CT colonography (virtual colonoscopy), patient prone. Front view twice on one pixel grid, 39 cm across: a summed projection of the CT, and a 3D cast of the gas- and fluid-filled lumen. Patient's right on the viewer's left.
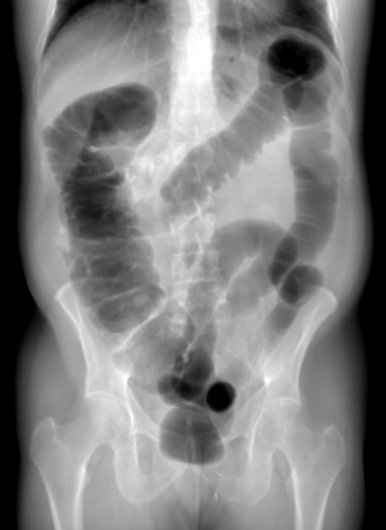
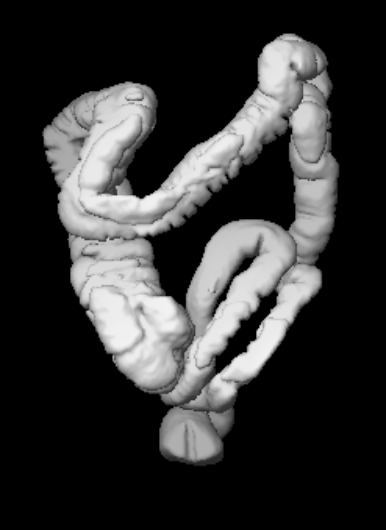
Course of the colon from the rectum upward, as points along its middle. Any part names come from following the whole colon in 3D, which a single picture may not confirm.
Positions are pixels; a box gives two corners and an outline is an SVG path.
Rectum: (x=201, y=455), (x=202, y=423), (x=204, y=391), (x=196, y=378).
Rectosigmoid region: (x=196, y=378), (x=198, y=355), (x=201, y=322).
Sigmoid colon: (x=201, y=322), (x=207, y=287), (x=230, y=255), (x=260, y=236), (x=276, y=262), (x=251, y=286), (x=229, y=316), (x=205, y=350), (x=193, y=383), (x=170, y=389), (x=191, y=397), (x=224, y=395), (x=221, y=395), (x=237, y=376), (x=263, y=350), (x=282, y=316).
Sigmoid-descending junction: (x=282, y=316), (x=302, y=288), (x=290, y=287), (x=284, y=279).
Descending colon: (x=284, y=279), (x=300, y=247), (x=318, y=217), (x=314, y=177), (x=309, y=143), (x=309, y=112), (x=307, y=95), (x=291, y=65).
Splenic flexure: (x=291, y=65), (x=297, y=51), (x=287, y=55), (x=275, y=70).
Transverse colon: (x=275, y=70), (x=273, y=103), (x=248, y=134), (x=218, y=158), (x=189, y=183), (x=166, y=215), (x=129, y=225), (x=90, y=221), (x=91, y=186), (x=109, y=151), (x=129, y=119), (x=123, y=108).
Hepatic flexure: (x=123, y=108), (x=95, y=119), (x=69, y=143).
Ascending colon: (x=69, y=143), (x=84, y=178), (x=97, y=214), (x=105, y=249), (x=112, y=276), (x=117, y=294).
Upper cecum or lowest ascending colon: (x=117, y=294), (x=125, y=319).
Cecum: (x=125, y=319), (x=157, y=330), (x=168, y=328).
Length along the centre, lowest rectum to cecum: 205 cm. It holds 2,700 mL of gas and 220 mL of fluid. The largest share of the fluid, 80 mL, is in the cecum. The lumen is widest in the ascending colon (4.9 cm). The splenic flexure is 22 cm and the hepatic flexure 15 cm above the iliac crests. The sigmoid colon loops up to 4 cm above the iliac crests.